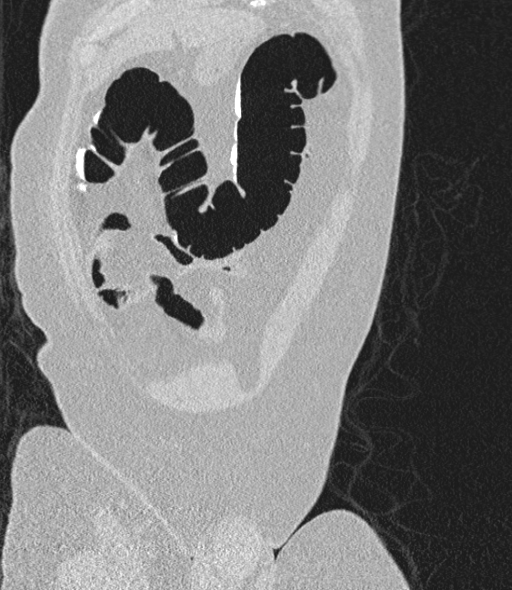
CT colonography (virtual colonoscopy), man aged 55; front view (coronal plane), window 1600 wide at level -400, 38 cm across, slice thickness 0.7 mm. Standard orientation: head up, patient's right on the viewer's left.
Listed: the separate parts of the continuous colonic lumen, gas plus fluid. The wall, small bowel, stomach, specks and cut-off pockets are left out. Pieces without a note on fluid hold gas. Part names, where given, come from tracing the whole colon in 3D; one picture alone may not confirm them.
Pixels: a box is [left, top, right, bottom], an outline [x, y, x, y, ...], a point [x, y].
Patient in right lateral decubitus (on the right side): fluid settles along the right wall.
3 separate pieces of colon lumen.
Ascending colon near the hepatic flexure, on the patient's right, at [77, 150, 113, 182]: 1.9 cm wide, about 20% fluid, tagged bright, near 940 HU, up to 7 mm deep, fluid at [77, 150, 85, 176]. Hepatic flexure, on the patient's right, at outline [140, 67, 157, 74, 159, 82, 168, 82, 186, 100, 193, 114, 193, 132, 163, 150, 153, 145, 157, 131, 149, 133, 148, 126, 137, 141, 118, 137, 124, 156, 116, 164, 91, 147, 91, 128, 98, 126, 94, 118, 106, 105, 105, 96, 113, 81, 126, 70]: 4.2 cm wide, a little fluid, tagged bright, near 930 HU, up to 6 mm deep, fluid at [94, 111, 101, 121]. Transverse colon, across the midline, at outline [298, 32, 320, 43, 335, 79, 321, 92, 320, 78, 310, 98, 302, 97, 296, 79, 290, 89, 283, 88, 301, 99, 289, 106, 300, 107, 304, 115, 302, 125, 290, 126, 304, 128, 305, 145, 289, 152, 301, 159, 296, 180, 283, 180, 292, 189, 289, 202, 251, 242, 233, 246, 223, 257, 195, 256, 190, 244, 178, 242, 167, 220, 164, 200, 170, 191, 163, 191, 158, 179, 174, 161, 160, 162, 195, 139, 197, 146, 184, 155, 201, 152, 206, 172, 174, 195, 204, 184, 201, 214, 215, 207, 212, 197, 226, 180, 243, 198, 231, 162, 237, 85, 256, 47]: 4.3 cm wide, under 5% fluid, tagged (1520 HU), up to 5 mm deep, fluid at [235, 91, 241, 115] and [231, 146, 237, 167].